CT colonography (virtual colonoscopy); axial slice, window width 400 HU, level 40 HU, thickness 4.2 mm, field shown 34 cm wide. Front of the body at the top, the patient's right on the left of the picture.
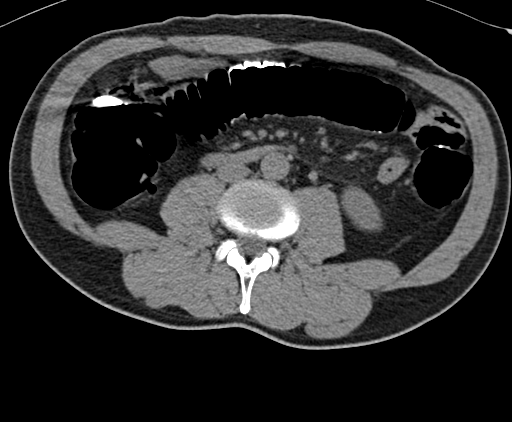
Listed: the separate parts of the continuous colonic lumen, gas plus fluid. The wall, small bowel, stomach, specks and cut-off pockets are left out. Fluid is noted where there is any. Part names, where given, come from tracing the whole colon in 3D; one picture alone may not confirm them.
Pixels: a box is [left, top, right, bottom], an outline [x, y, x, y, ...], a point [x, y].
The fluid lies against the anterior wall of the bowel, so the patient is prone (lying on the front).
Level: about 2 cm above the top of the iliac crests. Colon lumen: 4 pieces.
Cecum near the ascending colon, on the patient's right, at [73, 96, 173, 206]: 3.9 cm wide, a little fluid, tagged bright, near 1830 HU, up to 9 mm deep, fluid at [101, 96, 127, 108]. Transverse colon, across the midline, at outline [245, 62, 282, 63, 285, 71, 296, 67, 309, 74, 323, 71, 329, 77, 334, 72, 356, 75, 396, 90, 403, 99, 389, 129, 360, 126, 327, 112, 309, 111, 265, 111, 251, 115, 242, 111, 207, 133, 199, 129, 190, 131, 176, 120, 168, 102, 174, 105, 177, 94, 184, 94, 190, 105, 188, 91, 192, 86, 202, 104, 200, 81, 208, 85, 209, 76, 222, 70, 231, 90, 231, 68]: 3.3 cm wide, under 5% fluid, tagged (630 HU), up to 6 mm deep, fluid at [232, 62, 285, 70]. Transverse colon, on the patient's left, at [400, 107, 411, 126]: 0.5 cm wide. Descending colon, on the patient's left, at [416, 148, 465, 205]: 3.0 cm wide.